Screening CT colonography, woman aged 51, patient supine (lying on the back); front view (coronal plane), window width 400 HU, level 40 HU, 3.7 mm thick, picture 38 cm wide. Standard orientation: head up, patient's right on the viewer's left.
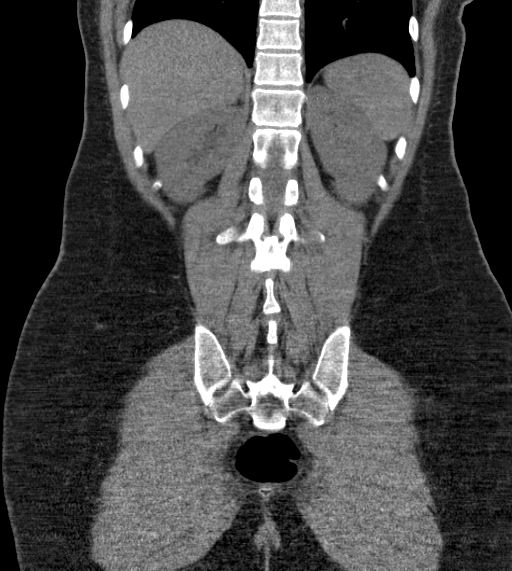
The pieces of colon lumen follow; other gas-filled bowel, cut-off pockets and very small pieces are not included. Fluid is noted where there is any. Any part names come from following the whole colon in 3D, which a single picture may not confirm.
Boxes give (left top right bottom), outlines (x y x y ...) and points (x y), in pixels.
One piece of colon lumen.
1. Rectum near the sigmoid colon, near the midline: (240 437 296 480); 2.9 cm wide.